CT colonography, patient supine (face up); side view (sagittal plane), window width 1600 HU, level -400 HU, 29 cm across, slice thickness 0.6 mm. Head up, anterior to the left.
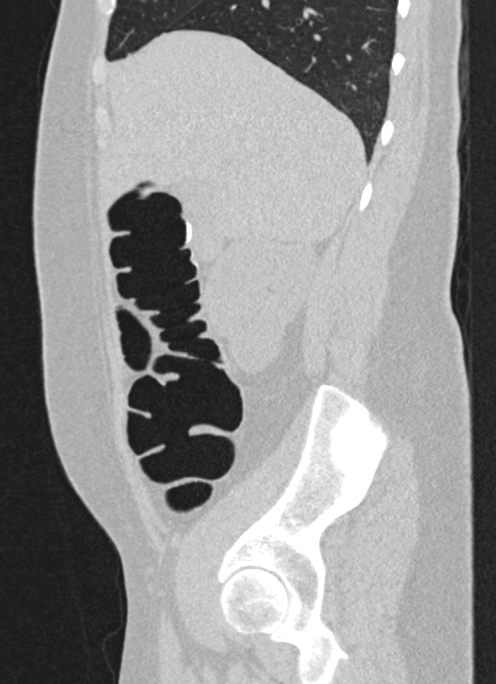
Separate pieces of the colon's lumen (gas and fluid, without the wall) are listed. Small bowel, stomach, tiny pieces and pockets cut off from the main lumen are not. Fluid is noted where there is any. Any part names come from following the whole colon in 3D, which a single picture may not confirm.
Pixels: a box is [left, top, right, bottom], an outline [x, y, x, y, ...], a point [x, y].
The plane lies 6 cm right of the midline. Colon lumen: one piece.
Stretch from the ascending colon to the cecum at outline [133, 191, 138, 199, 167, 194, 179, 203, 181, 219, 191, 218, 191, 238, 178, 249, 189, 250, 195, 272, 184, 283, 197, 281, 193, 302, 199, 308, 186, 321, 204, 322, 196, 336, 216, 345, 217, 361, 210, 362, 238, 389, 241, 403, 234, 429, 200, 422, 187, 430, 190, 437, 210, 434, 232, 445, 230, 466, 216, 478, 155, 481, 141, 459, 166, 445, 136, 454, 129, 443, 128, 412, 152, 417, 129, 404, 135, 382, 145, 375, 162, 386, 179, 379, 173, 370, 156, 372, 160, 356, 200, 358, 172, 350, 161, 339, 165, 329, 151, 318, 159, 309, 141, 309, 135, 297, 120, 294, 117, 276, 132, 268, 115, 267, 110, 248, 113, 239, 131, 231, 113, 230, 109, 210]: 3.4 cm wide, a little fluid, tagged bright, near 460 HU, up to 5 mm deep, fluid at [183, 218, 191, 242].